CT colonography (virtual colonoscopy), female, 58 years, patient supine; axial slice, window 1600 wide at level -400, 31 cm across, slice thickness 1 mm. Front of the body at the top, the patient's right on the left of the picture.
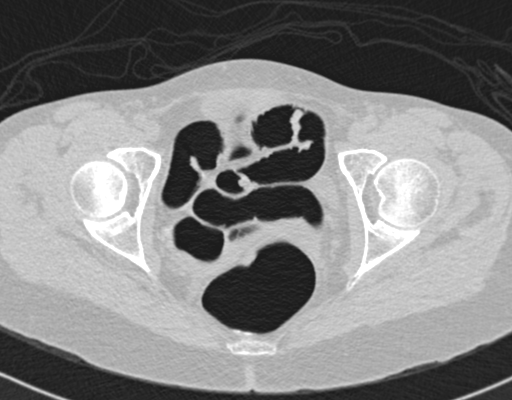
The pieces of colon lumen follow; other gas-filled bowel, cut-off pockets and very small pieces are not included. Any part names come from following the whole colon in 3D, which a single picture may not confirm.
Positions are pixels; a box gives two corners and an outline is an SVG path.
Height: about 14 cm below the top of the iliac crests. The open lumen of the colon shows in one place.
1. Colonic loop, near the midline: x1=202 y1=243 x2=314 y2=332; 4.0 cm wide; no fluid.